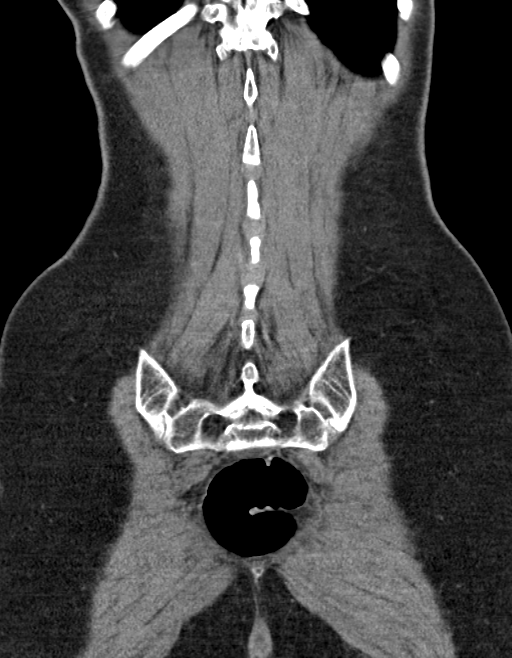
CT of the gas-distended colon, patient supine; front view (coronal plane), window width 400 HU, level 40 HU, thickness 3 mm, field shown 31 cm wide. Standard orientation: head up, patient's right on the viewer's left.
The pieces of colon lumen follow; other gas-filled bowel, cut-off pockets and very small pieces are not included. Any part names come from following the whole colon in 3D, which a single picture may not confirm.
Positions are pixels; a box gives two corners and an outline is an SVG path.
The open lumen of the colon shows in one place.
| Part | Side | Place | Width | Content |
| --- | --- | --- | --- | --- |
| colonic loop | near the midline | x1=205 y1=460 x2=304 y2=553 | 2.7 cm | no fluid |